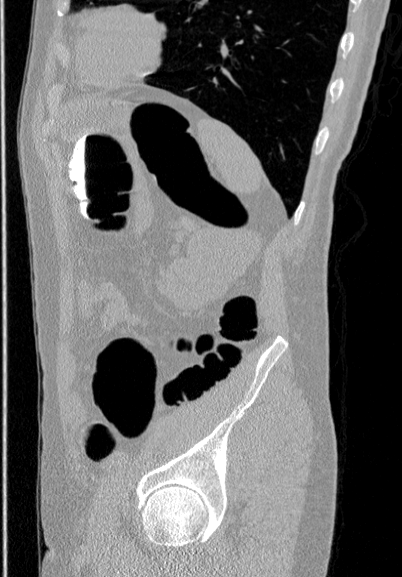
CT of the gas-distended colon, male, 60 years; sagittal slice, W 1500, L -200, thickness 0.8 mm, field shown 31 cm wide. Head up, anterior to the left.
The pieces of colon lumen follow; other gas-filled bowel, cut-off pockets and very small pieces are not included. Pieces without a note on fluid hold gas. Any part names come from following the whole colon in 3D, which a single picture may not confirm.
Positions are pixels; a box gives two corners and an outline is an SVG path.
Position: prone (face down), as the fluid layers on the front side.
The plane lies 8 cm left of the midline. Colon lumen: 8 pieces.
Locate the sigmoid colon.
x1=86 y1=424 x2=114 y2=460, 1.9 cm wide; x1=93 y1=338 x2=155 y2=437, 4.7 cm wide.
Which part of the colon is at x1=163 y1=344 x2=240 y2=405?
Junction of the sigmoid and descending colon, 2.1 cm wide.
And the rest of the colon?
Transverse colon, x1=68 y1=135 x2=131 y2=229, 4.3 cm wide, 25% of it is fluid, tagged bright, near 860 HU, up to 19 mm deep, fluid at x1=68 y1=135 x2=91 y2=217.
Descending colon running into the left colic (splenic) flexure, outline M145 104L166 106L187 121L185 132L196 142L209 175L234 195L246 212L242 224L225 227L213 223L178 205L159 186L132 134V114Z, 4.1 cm wide.
Transverse colon, x1=178 y1=339 x2=190 y2=350, 0.6 cm wide.
Transverse colon, x1=196 y1=335 x2=212 y2=353, 1.1 cm wide.
Descending colon, x1=220 y1=296 x2=256 y2=340, 2.4 cm wide.